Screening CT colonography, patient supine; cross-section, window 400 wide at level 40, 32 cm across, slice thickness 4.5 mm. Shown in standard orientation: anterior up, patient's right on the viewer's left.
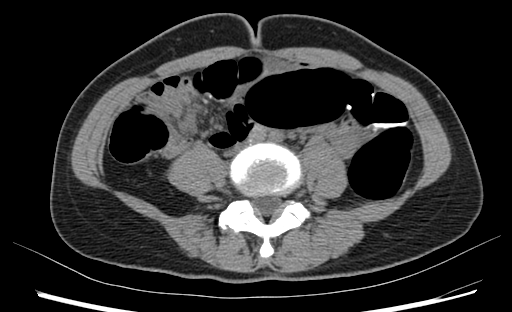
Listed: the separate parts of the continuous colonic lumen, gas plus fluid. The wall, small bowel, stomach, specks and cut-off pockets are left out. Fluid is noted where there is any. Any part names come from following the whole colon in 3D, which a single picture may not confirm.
Pixels: a box is [left, top, right, bottom], an outline [x, y, x, y, ...], a point [x, y].
Level: about 1 cm above the iliac crests. 7 separate pieces of colon lumen.
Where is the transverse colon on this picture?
On the patient's right, [203, 61, 235, 95], 1.8 cm wide; near the midline, [240, 60, 258, 78], 1.0 cm wide; on the patient's left, outline [357, 82, 365, 82, 371, 87, 369, 92, 369, 107, 371, 109, 375, 106, 377, 94, 390, 96, 401, 103, 406, 114, 402, 124, 376, 126, 372, 125, 371, 121, 364, 120, 356, 114, 351, 101, 354, 85], 1.8 cm wide, fluid fills about 10%, tagged (500 HU), up to 3 mm deep, fluid at [372, 122, 401, 126].
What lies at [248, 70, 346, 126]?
Sigmoid colon, 3.4 cm wide.
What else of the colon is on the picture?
Ascending colon, on the patient's right, [111, 113, 149, 161], 2.2 cm wide.
Ascending colon, on the patient's right, [155, 120, 166, 146], 0.6 cm wide.
Descending colon, on the patient's left, [350, 129, 409, 197], 3.0 cm wide.